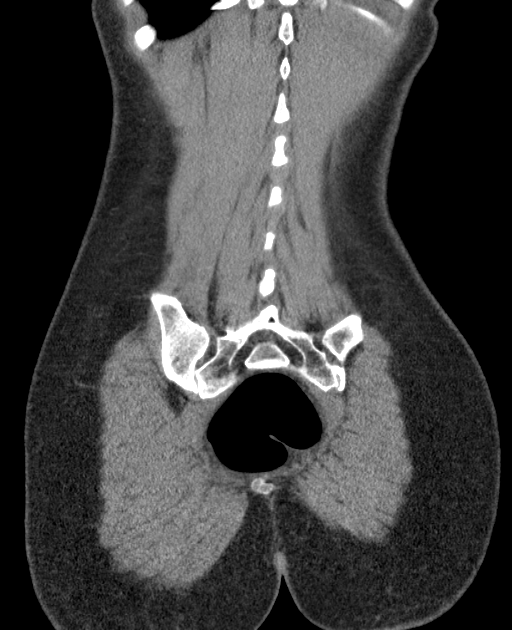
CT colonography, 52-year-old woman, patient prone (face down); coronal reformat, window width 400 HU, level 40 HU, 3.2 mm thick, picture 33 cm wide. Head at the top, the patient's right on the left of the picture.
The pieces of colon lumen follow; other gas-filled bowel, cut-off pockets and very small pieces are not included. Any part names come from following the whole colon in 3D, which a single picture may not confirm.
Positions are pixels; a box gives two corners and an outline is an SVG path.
Colon lumen: one piece.
1. Rectum near the sigmoid colon, across the midline: x1=210 y1=375 x2=318 y2=470; 3.6 cm wide; gas only.